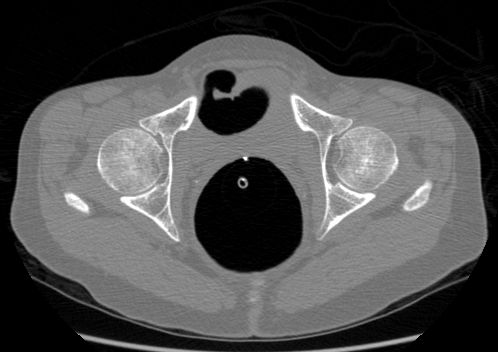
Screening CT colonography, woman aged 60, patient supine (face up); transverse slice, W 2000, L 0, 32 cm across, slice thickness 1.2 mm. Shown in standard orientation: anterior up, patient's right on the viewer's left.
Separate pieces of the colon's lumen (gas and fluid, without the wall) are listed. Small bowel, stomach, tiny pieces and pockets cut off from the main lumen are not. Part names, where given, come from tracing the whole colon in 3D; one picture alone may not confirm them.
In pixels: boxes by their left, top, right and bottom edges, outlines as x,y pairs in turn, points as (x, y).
Level: about 14 cm below the iliac crests. The open lumen of the colon shows in one place.
| Part | Side | Place | Width | Content |
| --- | --- | --- | --- | --- |
| rectum | across the midline | (l=195, t=157, r=301, b=271) | 6.8 cm | filled with gas |